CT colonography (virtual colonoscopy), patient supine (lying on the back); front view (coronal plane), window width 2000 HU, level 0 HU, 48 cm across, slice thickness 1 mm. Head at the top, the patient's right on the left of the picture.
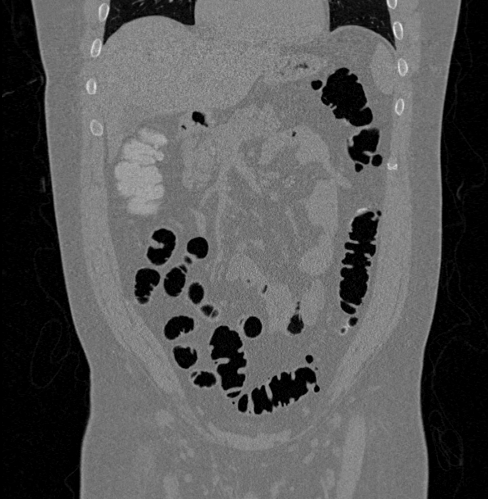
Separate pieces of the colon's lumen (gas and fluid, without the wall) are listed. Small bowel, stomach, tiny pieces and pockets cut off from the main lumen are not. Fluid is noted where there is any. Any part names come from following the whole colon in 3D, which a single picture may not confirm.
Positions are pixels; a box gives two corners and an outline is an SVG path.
Colon lumen: 10 pieces.
1. Ascending colon near the cecum, on the patient's right: outline M145 129L154 131L165 139L164 146L155 149L159 152L158 155L149 156L158 158L151 163L140 165L156 168L160 175L157 183L162 187V195L147 202L156 206L150 212H135L130 208L133 196L120 193L117 186L120 179L116 178L114 170L119 163L130 160L122 157L124 147L132 139L140 138L141 134L138 132Z; 3.1 cm wide; fluid-filled, almost no gas, tagged (230 HU).
2. Sigmoid colon, near the midline: outline M220 326H226L230 331L237 333L241 345L236 351L238 353L242 352V358L245 360V364L236 370L237 374L244 375L242 384L226 389L222 386V376L218 372V366L227 364L231 359L227 356H220L214 359L211 355L214 346L210 342L215 330Z; 2.4 cm wide.
3. Sigmoid colon, near the midline: x1=238 y1=395 x2=247 y2=410; 0.8 cm wide.
4. Sigmoid colon, on the patient's left: outline M300 368H308L315 377L313 382L305 381L307 390L296 400L293 396H290L286 404L284 401L282 405L281 401L278 400L277 405H271V410L263 408L259 413H256L252 398L253 390L255 388L259 390L263 386L268 400L271 401L273 393L269 384L273 377L276 376L279 380L284 372L290 374V379L294 380L296 377L295 372Z; 2.0 cm wide.
5. Splenic flexure, on the patient's left: x1=312 y1=80 x2=321 y2=88; 0.8 cm wide.
6. Descending colon running into the splenic flexure, on the patient's left: outline M342 68L348 70L347 75H355L354 81L361 85L366 101L359 110L362 111L367 107L370 110L371 119L367 124L355 125L344 116L336 117L334 110L337 106L335 104L332 106V102L327 105L322 101L323 88L327 85L329 76Z; 3.0 cm wide.
7. Descending colon near the sigmoid colon, on the patient's left: outline M367 212H372L371 220H377L373 239L369 240V243L374 245V252L372 255L369 252L363 253L366 260L369 261V265H364L367 275L366 287L363 296L359 298L360 302L356 304L346 301L340 296L341 281L345 278L342 276L341 270L343 268L352 269L354 266L342 261L347 252L350 254L355 252L353 249L346 248L345 243H359L358 240L350 237L349 233L353 231V221Z; 2.4 cm wide; gas-filled; some tagged residue lies along the wall.
8. Sigmoid-descending junction, on the patient's left: x1=341 y1=302 x2=354 y2=313; 0.7 cm wide.
9. Descending colon, on the patient's left: outline M362 130H374L375 132H377L378 135L374 151L364 150L361 152L368 157L367 163L353 159L349 152V147H352L354 145L353 138L357 136Z; 1.9 cm wide.
10. Descending colon, on the patient's left: x1=372 y1=155 x2=381 y2=165; 0.8 cm wide.